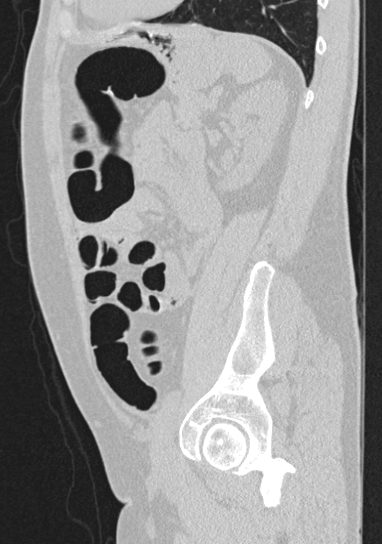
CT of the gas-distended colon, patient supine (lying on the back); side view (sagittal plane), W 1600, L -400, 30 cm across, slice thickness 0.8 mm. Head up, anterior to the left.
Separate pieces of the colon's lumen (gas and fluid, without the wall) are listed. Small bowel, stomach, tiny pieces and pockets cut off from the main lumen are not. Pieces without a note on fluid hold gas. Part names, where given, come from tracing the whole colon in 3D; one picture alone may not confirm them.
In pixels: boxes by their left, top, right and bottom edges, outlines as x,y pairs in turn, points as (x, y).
The plane lies 6 cm left of the midline. The open lumen of the colon shows in 6 places.
1. Colon: (l=68, t=154, r=133, b=221); 2.5 cm wide.
2. Colon: (l=75, t=152, r=92, b=167); 1.2 cm wide.
3. Colon: outline (118,47,149,52,162,67,164,78,151,93,138,96,135,92,128,99,116,96,110,84,100,90,109,96,120,116,113,138,115,144,111,144,101,137,100,128,76,85,76,75,86,58); 3.5 cm wide.
4. Colon: outline (108,303,120,308,128,321,122,336,114,341,126,344,125,359,139,379,155,392,154,401,147,409,140,409,122,399,98,367,94,350,98,345,91,342,91,316,96,309); 2.7 cm wide.
5. Colon: (l=142, t=333, r=153, b=342); 0.7 cm wide.
6. Colon: (l=149, t=362, r=159, b=373); 0.6 cm wide.